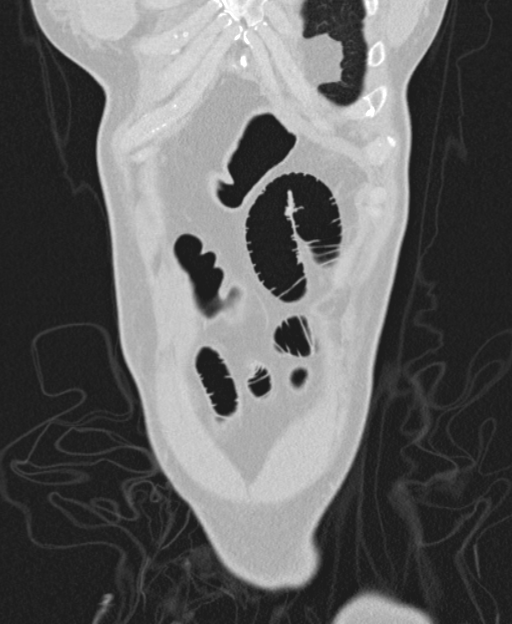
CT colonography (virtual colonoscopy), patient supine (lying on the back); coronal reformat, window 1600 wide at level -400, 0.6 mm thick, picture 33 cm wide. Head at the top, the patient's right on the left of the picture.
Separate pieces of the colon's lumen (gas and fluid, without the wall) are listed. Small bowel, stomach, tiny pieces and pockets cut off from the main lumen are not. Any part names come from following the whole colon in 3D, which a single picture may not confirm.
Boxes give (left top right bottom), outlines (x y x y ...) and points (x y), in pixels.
The open lumen of the colon shows in one place.
1. Colon, on the patient's right: outline (185 234 199 240 200 255 206 253 214 255 212 267 221 270 222 273 213 299 214 302 212 301 216 307 211 313 206 312 206 309 200 304 190 274 182 266 175 252 177 240); 1.7 cm wide; filled with gas.